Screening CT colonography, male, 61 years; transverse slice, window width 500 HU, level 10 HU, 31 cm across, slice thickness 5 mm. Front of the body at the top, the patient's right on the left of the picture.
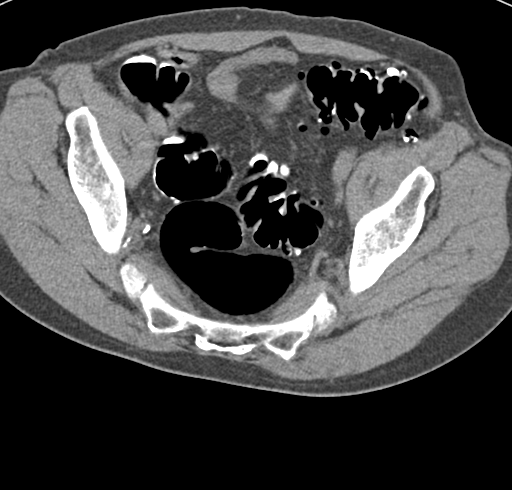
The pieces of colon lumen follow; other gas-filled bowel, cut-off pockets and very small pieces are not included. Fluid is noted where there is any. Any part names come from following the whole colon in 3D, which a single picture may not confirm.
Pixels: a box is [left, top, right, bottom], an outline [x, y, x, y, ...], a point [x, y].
Patient prone (lying on the front): fluid settles along the anterior wall.
Level: about 10 cm below the iliac crests. 5 separate pieces of colon lumen.
1. Cecum, on the patient's right: outline [140, 56, 151, 58, 156, 63, 153, 65, 152, 75, 155, 88, 161, 78, 162, 67, 160, 64, 169, 64, 169, 67, 172, 68, 174, 87, 176, 88, 179, 85, 182, 74, 187, 76, 187, 82, 181, 89, 176, 90, 169, 99, 157, 95, 153, 101, 150, 98, 143, 97, 138, 92, 131, 90, 122, 77, 122, 69, 126, 61]; 1.8 cm wide; about 10% fluid, tagged bright, near 650 HU, up to 6 mm deep, fluid at [125, 56, 156, 65].
2. Sigmoid colon, on the patient's right: outline [191, 140, 198, 142, 192, 145, 190, 150, 182, 152, 183, 160, 188, 165, 207, 153, 213, 153, 215, 160, 212, 174, 216, 177, 223, 171, 224, 179, 212, 194, 182, 198, 166, 193, 159, 186, 157, 166, 169, 156, 167, 153, 160, 153, 163, 147, 179, 146]; 2.1 cm wide; gas, with bright residue at its wall.
3. Sigmoid colon near the rectum, near the midline: outline [198, 203, 226, 208, 239, 229, 240, 241, 231, 247, 192, 244, 187, 253, 261, 256, 285, 263, 289, 277, 274, 299, 249, 311, 222, 309, 175, 268, 164, 250, 165, 221, 175, 208]; 3.3 cm wide.
4. Sigmoid colon, near the midline: outline [258, 154, 285, 167, 283, 187, 265, 196, 268, 204, 282, 200, 276, 208, 280, 217, 285, 218, 289, 213, 290, 196, 295, 196, 292, 202, 295, 214, 299, 214, 303, 207, 318, 214, 319, 222, 311, 218, 311, 224, 316, 230, 316, 236, 311, 242, 303, 246, 295, 245, 286, 235, 284, 240, 278, 237, 276, 245, 272, 247, 269, 241, 262, 245, 256, 240, 255, 234, 264, 218, 261, 214, 250, 222, 243, 206, 253, 199, 260, 186, 273, 179, 266, 162, 264, 167, 256, 167, 254, 157]; 1.6 cm wide; 10% of it is fluid, tagged (480 HU), fluid at [254, 154, 285, 180].
5. Sigmoid colon, on the patient's left: outline [322, 67, 329, 72, 333, 81, 339, 72, 349, 72, 350, 84, 360, 74, 365, 75, 369, 82, 375, 80, 374, 92, 377, 96, 385, 92, 386, 80, 395, 77, 394, 82, 398, 87, 405, 84, 416, 92, 417, 97, 398, 124, 395, 112, 389, 110, 389, 125, 385, 128, 378, 122, 371, 138, 367, 135, 370, 129, 362, 123, 367, 109, 358, 100, 351, 102, 355, 118, 351, 120, 344, 114, 342, 116, 347, 123, 345, 128, 338, 113, 338, 101, 334, 98, 331, 108, 326, 94, 320, 97, 310, 88, 311, 72]; 1.5 cm wide; gas-filled; some tagged residue lies along the wall.
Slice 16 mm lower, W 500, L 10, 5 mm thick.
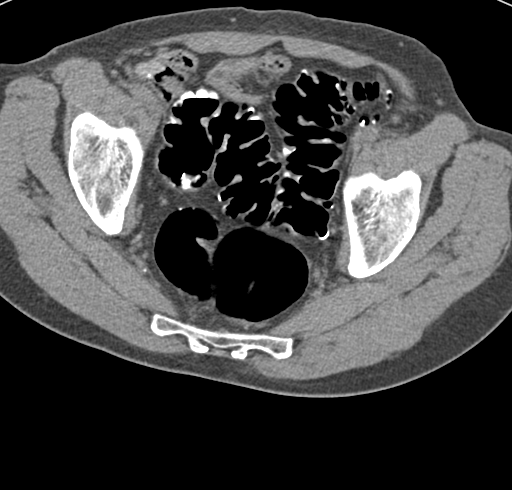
The open lumen of the colon shows in 7 places.
1. Sigmoid colon, on the patient's right: [156, 211, 214, 291]; 2.6 cm wide.
2. Sigmoid colon, on the patient's right: outline [200, 91, 216, 96, 216, 106, 197, 119, 205, 140, 212, 149, 212, 156, 208, 166, 200, 168, 203, 177, 197, 171, 184, 170, 176, 179, 162, 171, 160, 166, 163, 152, 175, 147, 167, 139, 165, 129, 169, 125, 184, 125, 184, 120, 174, 109, 182, 109, 185, 102, 176, 106, 176, 100, 186, 93]; 2.2 cm wide; about 10% fluid, tagged bright, near 600 HU, fluid at [175, 91, 216, 106].
3. Sigmoid colon, near the midline: outline [226, 106, 235, 108, 233, 121, 240, 121, 246, 115, 245, 123, 262, 123, 260, 133, 239, 142, 236, 148, 243, 151, 266, 136, 268, 149, 254, 165, 258, 169, 270, 163, 277, 166, 258, 180, 260, 185, 266, 182, 272, 189, 269, 207, 262, 220, 256, 218, 257, 200, 234, 215, 227, 210, 236, 196, 222, 196, 229, 188, 244, 181, 240, 171, 235, 171, 224, 183, 215, 176, 218, 156, 228, 150, 232, 133, 224, 131, 217, 146, 210, 124, 221, 116]; 1.4 cm wide; gas-filled; some tagged residue lies along the wall.
4. Rectum near the sigmoid colon, near the midline: outline [246, 231, 289, 246, 301, 255, 306, 269, 301, 292, 276, 312, 256, 320, 245, 315, 244, 307, 258, 286, 260, 273, 242, 280, 225, 278, 219, 269, 219, 252, 225, 241]; 2.9 cm wide.
5. Rectosigmoid region, near the midline: [223, 300, 238, 314]; 0.7 cm wide.
6. Sigmoid colon, on the patient's left: outline [302, 76, 308, 77, 314, 86, 321, 84, 321, 76, 335, 79, 332, 86, 340, 107, 338, 109, 329, 101, 325, 103, 332, 123, 320, 123, 302, 112, 297, 112, 293, 121, 298, 127, 311, 127, 328, 133, 321, 137, 303, 137, 303, 145, 336, 149, 329, 165, 309, 161, 300, 163, 320, 174, 337, 173, 328, 197, 304, 188, 301, 182, 304, 174, 290, 167, 297, 163, 290, 158, 301, 145, 288, 139, 300, 138, 280, 122, 285, 116, 276, 107, 278, 92, 284, 86, 291, 86, 300, 98, 308, 97, 299, 83]; 1.4 cm wide; gas-filled; some tagged residue lies along the wall.
7. Sigmoid colon, near the midline: outline [288, 180, 293, 181, 299, 187, 297, 193, 302, 200, 313, 204, 326, 213, 327, 218, 324, 225, 326, 230, 322, 236, 319, 228, 313, 223, 309, 225, 310, 231, 302, 232, 296, 229, 288, 220, 279, 217, 280, 211, 289, 211, 294, 208, 292, 202, 286, 203, 286, 199, 280, 197, 289, 189, 286, 184]; 1.4 cm wide; gas-filled; some tagged residue lies along the wall.
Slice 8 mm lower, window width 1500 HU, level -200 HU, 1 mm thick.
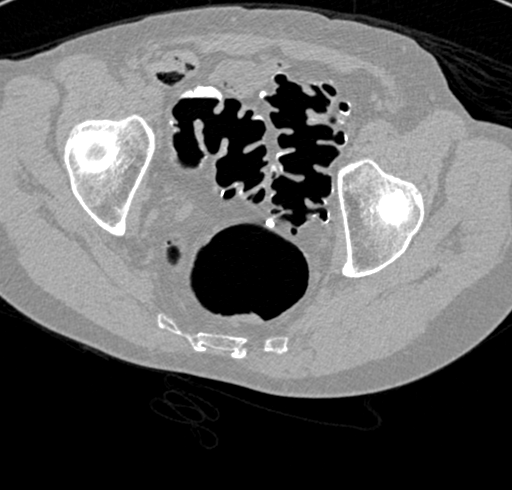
Colon lumen: 3 pieces.
1. Sigmoid colon, on the patient's right: outline [199, 86, 219, 92, 220, 99, 212, 108, 214, 115, 222, 112, 226, 99, 234, 99, 240, 104, 236, 111, 238, 119, 251, 111, 250, 119, 263, 123, 261, 137, 241, 151, 247, 154, 262, 145, 265, 148, 261, 160, 266, 163, 259, 168, 263, 176, 246, 190, 242, 180, 226, 186, 217, 182, 216, 164, 228, 153, 229, 139, 223, 136, 217, 151, 211, 153, 204, 140, 205, 124, 199, 117, 192, 121, 192, 128, 202, 156, 194, 166, 179, 158, 174, 135, 181, 129, 173, 109, 183, 93]; 1.8 cm wide; about 5% fluid, tagged (940 HU), up to 9 mm deep, fluid at [179, 86, 220, 100].
2. Rectum near the sigmoid colon, near the midline: [192, 225, 307, 319]; 5.2 cm wide.
3. Sigmoid colon, near the midline: outline [277, 75, 309, 97, 317, 87, 329, 102, 324, 111, 307, 107, 305, 124, 343, 136, 342, 143, 315, 141, 337, 154, 326, 166, 312, 164, 330, 177, 330, 190, 320, 197, 322, 203, 303, 198, 313, 212, 299, 225, 282, 217, 291, 215, 291, 208, 272, 201, 275, 179, 305, 179, 284, 170, 279, 160, 296, 148, 280, 146, 279, 136, 294, 130, 275, 126, 270, 114, 280, 110, 265, 98, 277, 93]; 1.8 cm wide; gas, with bright residue at its wall.